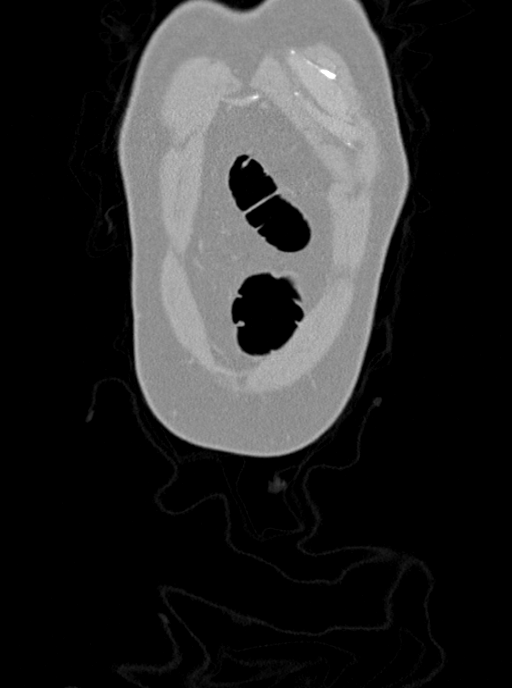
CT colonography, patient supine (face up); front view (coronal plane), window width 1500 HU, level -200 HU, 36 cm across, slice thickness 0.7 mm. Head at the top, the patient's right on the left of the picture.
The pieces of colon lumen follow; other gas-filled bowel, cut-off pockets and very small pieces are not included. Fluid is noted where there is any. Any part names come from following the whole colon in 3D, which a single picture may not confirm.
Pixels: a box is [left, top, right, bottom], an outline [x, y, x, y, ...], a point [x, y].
Colon lumen: 3 pieces.
Transverse colon, near the midline, at outline [242, 156, 247, 157, 240, 163, 241, 168, 246, 167, 251, 160, 254, 160, 261, 167, 264, 175, 268, 176, 275, 186, 272, 192, 245, 209, 241, 209, 238, 206, 229, 183, 230, 170, 237, 158]: 2.5 cm wide. Transverse colon, near the midline, at [232, 274, 302, 353]: 3.7 cm wide. Transverse colon, near the midline, at outline [275, 195, 297, 210, 309, 229, 308, 240, 300, 249, 293, 251, 279, 249, 258, 232, 262, 224, 254, 226, 246, 217, 247, 213]: 2.9 cm wide.